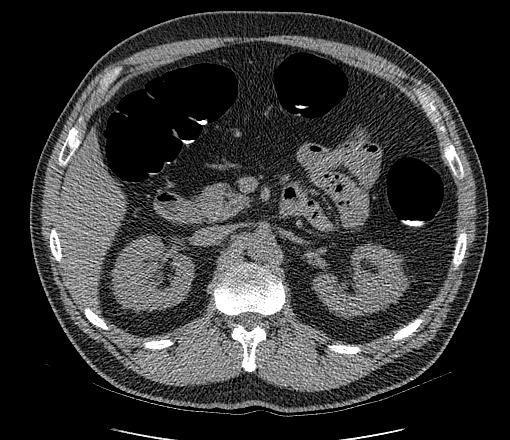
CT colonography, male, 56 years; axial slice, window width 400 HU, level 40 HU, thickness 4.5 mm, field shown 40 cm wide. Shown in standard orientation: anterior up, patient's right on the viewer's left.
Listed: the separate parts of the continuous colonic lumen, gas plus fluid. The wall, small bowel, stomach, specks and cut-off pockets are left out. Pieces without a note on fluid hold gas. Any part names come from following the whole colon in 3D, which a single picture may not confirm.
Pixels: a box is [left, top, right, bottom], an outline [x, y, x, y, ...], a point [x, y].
Patient supine (lying on the back): fluid settles along the posterior wall.
Level: about 12 cm above the top of the iliac crests. Colon lumen: 3 pieces.
Stretch from the transverse colon to the ascending colon, on the patient's right, at outline [204, 64, 224, 68, 234, 76, 235, 94, 230, 104, 214, 119, 186, 114, 188, 120, 200, 127, 193, 138, 182, 138, 171, 125, 169, 136, 181, 144, 171, 160, 161, 161, 158, 170, 136, 167, 145, 176, 140, 179, 118, 175, 108, 157, 106, 132, 113, 114, 126, 119, 131, 115, 119, 108, 122, 100, 142, 90, 155, 102, 156, 96, 146, 87, 150, 82, 158, 79, 164, 85, 165, 74]: 4.1 cm wide, gas-filled; some tagged residue lies along the wall. Transverse colon, on the patient's left, at [278, 54, 346, 115]: 3.8 cm wide. Descending colon, on the patient's left, at [388, 159, 441, 226]: 4.0 cm wide, about 5% fluid, tagged bright, near 240 HU, up to 9 mm deep, fluid at [403, 216, 427, 226].
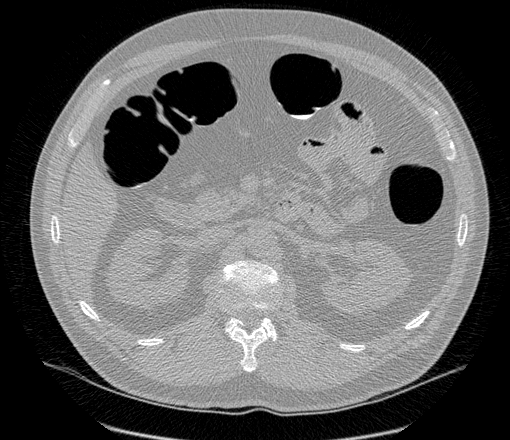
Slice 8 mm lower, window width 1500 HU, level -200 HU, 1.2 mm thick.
The open lumen of the colon shows in 4 places.
Right colic (hepatic) flexure running into the ascending colon, on the patient's right, at [104, 96, 178, 186]: 4.1 cm wide. Transverse colon running into the right colic (hepatic) flexure, on the patient's right, at outline [206, 62, 225, 68, 236, 102, 208, 124, 196, 123, 196, 115, 189, 117, 177, 107, 170, 106, 191, 126, 187, 132, 181, 133, 165, 115, 163, 104, 154, 91, 165, 96, 166, 90, 157, 83, 164, 75, 174, 71, 180, 75, 184, 68]: 4.2 cm wide. Transverse colon, on the patient's left, at [270, 54, 341, 114]: 4.2 cm wide, gas, with bright residue at its wall. Descending colon, on the patient's left, at [389, 166, 442, 223]: 3.9 cm wide.
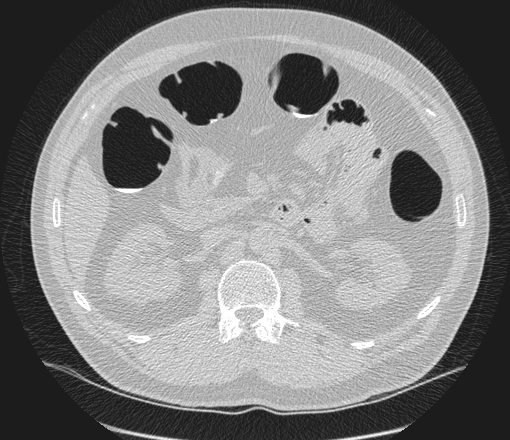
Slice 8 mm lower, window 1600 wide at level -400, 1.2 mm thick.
The open lumen of the colon shows in 4 places.
Ascending colon near the right colic (hepatic) flexure, on the patient's right, at [103, 107, 172, 192]: 4.3 cm wide, under 5% fluid, tagged bright, near 1020 HU, up to 5 mm deep, fluid at [116, 187, 140, 192]. Transverse colon near the right colic (hepatic) flexure, on the patient's right, at [159, 62, 241, 124]: 3.9 cm wide. Transverse colon, on the patient's left, at [274, 54, 337, 113]: 3.5 cm wide, gas-filled; some tagged residue lies along the wall. Descending colon, on the patient's left, at [390, 151, 441, 221]: 3.9 cm wide.